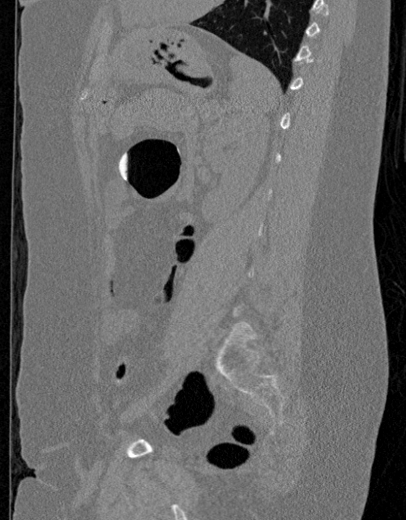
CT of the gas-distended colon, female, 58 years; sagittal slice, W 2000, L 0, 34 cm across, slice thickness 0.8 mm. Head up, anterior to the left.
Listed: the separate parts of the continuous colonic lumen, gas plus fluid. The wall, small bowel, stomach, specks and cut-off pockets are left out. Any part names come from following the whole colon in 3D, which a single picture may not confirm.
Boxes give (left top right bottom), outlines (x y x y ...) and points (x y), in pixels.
Position: prone (lying on the front), as the fluid layers on the anterior side.
The plane lies 4 cm left of the midline. The open lumen of the colon shows in 4 places.
Loop of colon at (119 140 180 197): 4.3 cm wide, about 10% fluid, tagged bright, near 860 HU, up to 10 mm deep, fluid at (119 151 130 180). Loop of colon at outline (196 372 203 376 206 388 212 396 213 407 203 423 186 427 175 434 165 423 170 417 168 409 176 404 175 398 183 388 186 377): 3.0 cm wide, gas only. Loop of colon at (207 443 248 468): 2.0 cm wide, filled with gas. Loop of colon at (232 427 253 443): 1.2 cm wide, gas-filled, no fluid.